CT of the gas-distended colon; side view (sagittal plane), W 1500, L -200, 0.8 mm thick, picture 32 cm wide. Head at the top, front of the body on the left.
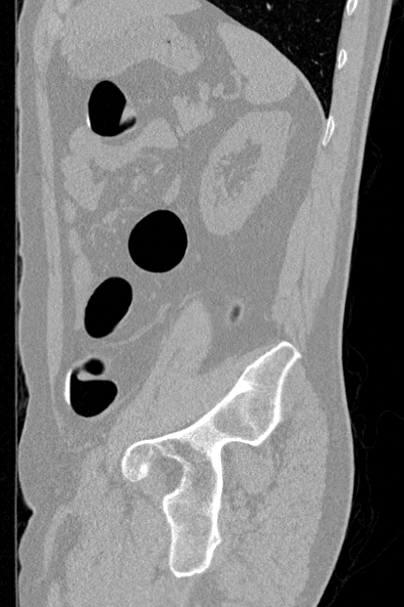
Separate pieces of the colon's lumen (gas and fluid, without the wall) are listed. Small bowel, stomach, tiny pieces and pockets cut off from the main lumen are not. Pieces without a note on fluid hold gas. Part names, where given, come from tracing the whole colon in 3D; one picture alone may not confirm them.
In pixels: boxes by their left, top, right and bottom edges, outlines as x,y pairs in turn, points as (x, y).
Position: prone, as the fluid layers on the anterior side.
The plane lies 7 cm left of the midline. The open lumen of the colon shows in 5 places.
1. Sigmoid colon: (l=65, t=373, r=116, b=416); 2.6 cm wide; 10% of it is fluid, tagged (620 HU), up to 5 mm deep, fluid at (l=65, t=373, r=71, b=403).
2. Sigmoid colon: (l=85, t=277, r=131, b=337); 2.9 cm wide.
3. Sigmoid colon: (l=85, t=360, r=102, b=374); 1.1 cm wide.
4. Transverse colon: (l=89, t=81, r=133, b=135); 2.7 cm wide.
5. Sigmoid colon: (l=129, t=210, r=186, b=271); 4.4 cm wide.